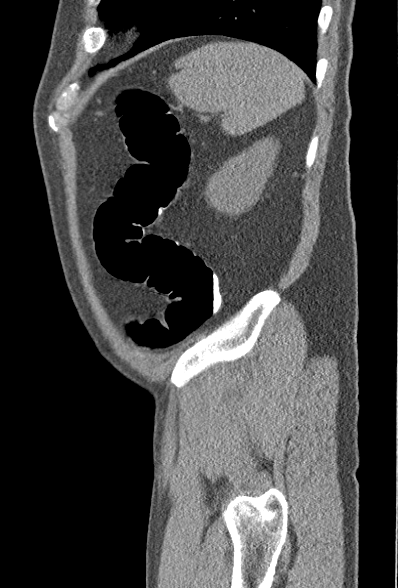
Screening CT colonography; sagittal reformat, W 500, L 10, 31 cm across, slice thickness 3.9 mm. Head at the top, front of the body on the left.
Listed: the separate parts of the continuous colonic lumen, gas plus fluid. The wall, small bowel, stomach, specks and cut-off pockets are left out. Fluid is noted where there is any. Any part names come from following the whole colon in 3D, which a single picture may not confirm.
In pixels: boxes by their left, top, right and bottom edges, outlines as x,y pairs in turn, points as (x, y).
Position: supine (lying on the back), as the fluid layers on the back side.
The plane lies 11 cm left of the midline. The open lumen of the colon shows in one place.
1. Descending colon near the sigmoid colon: outline (131,93,162,102,162,114,177,123,173,135,187,143,188,161,180,184,152,220,130,222,140,236,122,241,141,245,154,236,185,249,214,272,220,296,215,311,164,345,136,340,132,328,155,321,170,332,167,311,184,297,170,296,174,288,164,292,150,285,150,273,142,281,114,275,95,240,98,210,119,198,119,181,131,179,126,176,133,166,153,165,132,154,121,127,126,111,119,114,117,108); 3.6 cm wide; under 5% fluid, tagged (920 HU), up to 7 mm deep, fluid at (l=212, t=276, r=220, b=311).